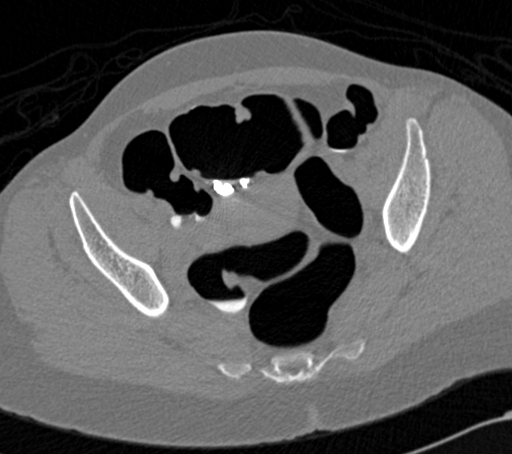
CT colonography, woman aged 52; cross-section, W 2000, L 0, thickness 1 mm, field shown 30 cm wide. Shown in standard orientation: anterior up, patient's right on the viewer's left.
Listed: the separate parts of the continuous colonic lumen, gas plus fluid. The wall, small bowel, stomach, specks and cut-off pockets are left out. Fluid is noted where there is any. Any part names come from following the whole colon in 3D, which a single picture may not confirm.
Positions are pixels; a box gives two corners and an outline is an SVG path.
Patient supine: fluid settles along the back wall.
Level: about 9 cm below the top of the iliac crests. The open lumen of the colon shows in 7 places.
1. Loop of colon, on the patient's right: outline M149 131L160 132L165 137L173 161L169 179L175 183L183 175L191 181L195 192L203 190L210 197L206 217L196 219L189 213L184 214L175 226L172 218L176 211L169 201L155 196L150 188L140 192L125 184L124 152L133 139Z; 2.9 cm wide; about 5% fluid, tagged bright, near 810 HU, up to 9 mm deep, fluid at x1=172 y1=212 x2=185 y2=226 and x1=189 y1=213 x2=207 y2=219.
2. Loop of colon, near the midline: outline M257 95H274L282 100L299 132L301 146L283 169L255 170L246 188L237 184L231 194L223 196L198 168L188 169L184 165L172 140L170 125L197 107L223 105L234 109V121L240 124L252 117L243 100Z; 3.7 cm wide; fluid fills about 5%, contrast-tagged, about 2210 HU, up to 13 mm deep, fluid at x1=208 y1=175 x2=251 y2=196.
3. Loop of colon, near the midline: outline M294 232L306 236V248L299 261L282 273L260 279L224 267L220 270L226 288L231 291L237 287L242 292L245 302L237 311H224L206 302L189 280V268L204 256L231 248L261 246Z; 2.0 cm wide; fluid fills about 10%, tagged bright, near 840 HU, up to 9 mm deep, fluid at x1=205 y1=297 x2=245 y2=312.
4. Loop of colon, near the midline: outline M335 244L350 247L354 267L345 287L327 308L320 333L310 340L288 345L259 339L250 324L253 303L265 289L291 278L314 261L323 247Z; 3.8 cm wide.
5. Loop of colon, near the midline: outline M297 99L310 104L317 111L321 124V133L318 137H315L310 126L302 115V112L295 100Z; 0.9 cm wide.
6. Loop of colon, on the patient's left: outline M312 157L320 158L331 173L355 194L361 211L358 233L346 236L327 228L306 203L295 172Z; 2.6 cm wide.
7. Loop of colon, on the patient's left: outline M351 85L360 86L370 93L376 115L373 121L365 124L364 131L357 134L356 141L349 151L332 152L329 150L328 143L327 124L329 120L342 111H347L353 118L356 115L355 105L347 97L348 88Z; 1.8 cm wide; 5% of it is fluid, tagged (320 HU), up to 5 mm deep, fluid at x1=329 y1=146 x2=350 y2=153.